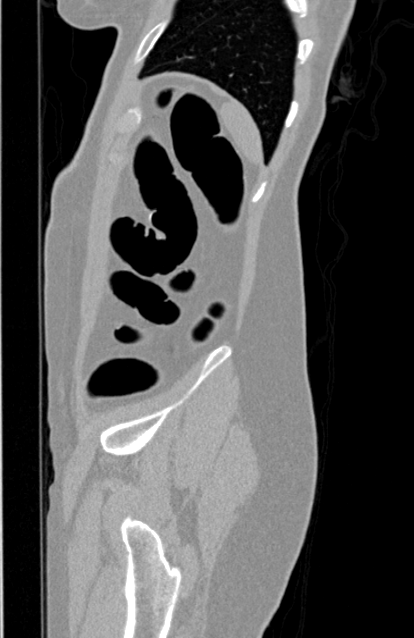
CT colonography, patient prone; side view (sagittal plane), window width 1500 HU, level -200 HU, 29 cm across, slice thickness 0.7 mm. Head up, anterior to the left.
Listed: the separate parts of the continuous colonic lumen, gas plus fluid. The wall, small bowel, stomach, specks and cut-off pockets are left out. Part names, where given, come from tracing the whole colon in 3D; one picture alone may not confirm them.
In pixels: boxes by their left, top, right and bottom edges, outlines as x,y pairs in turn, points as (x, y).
The plane lies 11 cm left of the midline. The open lumen of the colon shows in 6 places.
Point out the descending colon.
Outline (186,94,204,100,213,110,219,130,212,136,225,138,241,163,242,194,237,215,230,222,220,220,192,171,184,168,176,156,171,115), 3.5 cm wide, gas-filled, no fluid; (l=194, t=319, r=211, b=340), 0.8 cm wide, gas only; (l=210, t=304, r=221, b=316), 0.7 cm wide, gas-filled, no fluid.
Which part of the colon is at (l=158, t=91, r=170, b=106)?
Splenic flexure, 0.8 cm wide, filled with gas.
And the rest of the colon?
Sigmoid-descending junction, (l=89, t=359, r=156, b=395), 2.5 cm wide, gas-filled, no fluid.
Transverse colon, outline (145,140,164,150,171,174,183,185,196,221,195,239,187,256,167,273,156,271,150,276,139,273,121,257,110,235,115,221,127,217,133,221,133,227,144,227,144,237,151,229,157,241,166,240,166,234,152,222,157,210,147,206,135,174,136,152), 2.7 cm wide, gas only.